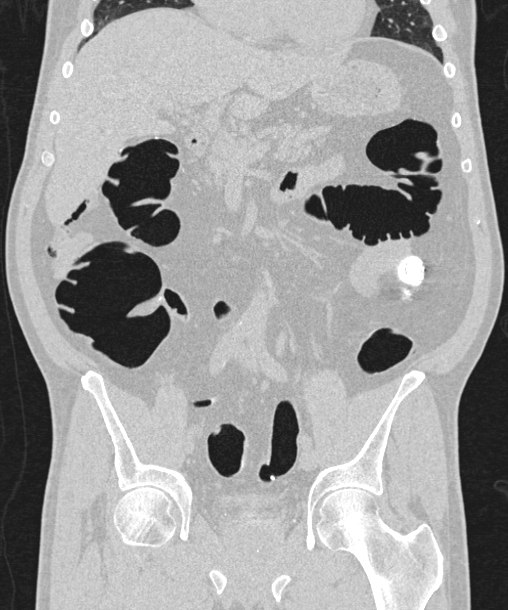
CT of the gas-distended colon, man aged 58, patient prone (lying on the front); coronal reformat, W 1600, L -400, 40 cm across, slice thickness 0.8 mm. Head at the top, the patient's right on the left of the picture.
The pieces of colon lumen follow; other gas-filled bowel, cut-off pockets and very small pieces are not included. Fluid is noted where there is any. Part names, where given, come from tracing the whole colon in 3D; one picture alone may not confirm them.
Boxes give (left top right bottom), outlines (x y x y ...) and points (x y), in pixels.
The open lumen of the colon shows in 9 places.
Cecum, on the patient's right, at outline (114 242 125 245 122 251 127 254 141 253 150 258 160 277 157 293 135 304 125 316 147 316 162 306 169 319 166 335 142 363 134 366 112 359 93 346 95 340 89 335 70 329 59 310 73 314 75 309 56 298 63 280 74 286 78 283 67 276 70 271 90 264 90 260 77 262 84 255): 4.8 cm wide. Transverse colon, on the patient's right, at outline (151 139 165 140 176 147 175 154 167 150 164 153 177 160 178 167 168 180 165 198 146 197 129 206 160 205 151 217 163 210 175 214 179 222 176 235 158 246 131 233 138 224 125 229 119 223 102 189 106 181 117 187 120 183 108 173 113 164 129 156 128 151 122 155 123 150): 3.7 cm wide. Upper rectum or lowest sigmoid colon, near the midline, at (208 425 243 476): 2.6 cm wide. Sigmoid colon, near the midline, at outline (285 401 291 405 294 411 298 430 295 436 294 461 284 473 279 475 272 473 269 475 269 480 266 480 261 478 260 471 264 465 270 465 275 412 277 406): 1.9 cm wide. Transverse colon near the splenic flexure, on the patient's left, at outline (398 175 432 178 436 185 429 189 440 191 435 210 424 212 428 227 420 234 410 229 409 236 399 231 399 237 392 238 386 232 385 240 378 237 375 244 369 245 365 243 365 234 361 238 353 235 349 222 338 228 328 218 306 210 307 202 315 195 326 216 323 189 339 185 343 191 348 185 396 190 411 202 412 195 398 184 414 183): 3.9 cm wide. Junction of the sigmoid and descending colon, on the patient's left, at (358 329 411 372): 2.7 cm wide. Splenic flexure, on the patient's left, at (366 120 437 171): 3.2 cm wide. Descending colon, on the patient's left, at (396 256 423 285): 2.0 cm wide, filled with fluid, contrast-tagged, about 1900 HU. Descending colon running into the splenic flexure, on the patient's left, at (428 160 441 172): 0.8 cm wide.